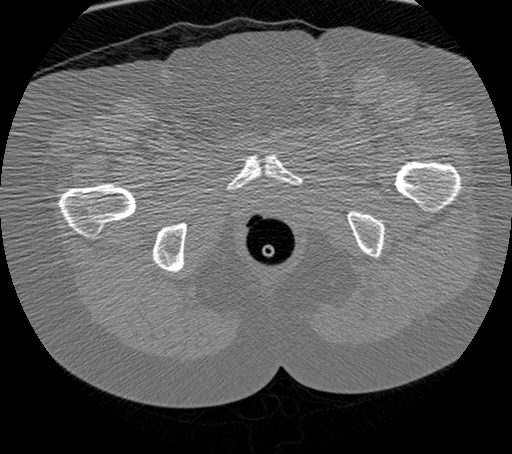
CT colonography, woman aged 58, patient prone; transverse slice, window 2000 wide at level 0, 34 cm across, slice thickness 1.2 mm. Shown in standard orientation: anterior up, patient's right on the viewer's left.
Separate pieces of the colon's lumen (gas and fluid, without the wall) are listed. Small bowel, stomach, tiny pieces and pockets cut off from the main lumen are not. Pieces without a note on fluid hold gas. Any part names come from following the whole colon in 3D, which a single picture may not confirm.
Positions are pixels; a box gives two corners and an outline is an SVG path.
Level: about 15 cm below the iliac crests. Colon lumen: one piece.
| Part | Side | Place | Width |
| --- | --- | --- | --- |
| rectum | near the midline | x1=247 y1=216 x2=293 y2=263 | 2.8 cm |